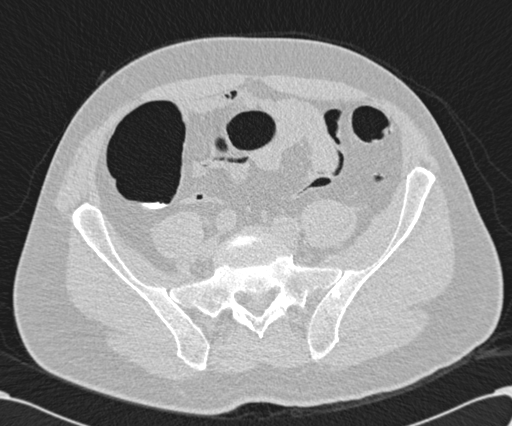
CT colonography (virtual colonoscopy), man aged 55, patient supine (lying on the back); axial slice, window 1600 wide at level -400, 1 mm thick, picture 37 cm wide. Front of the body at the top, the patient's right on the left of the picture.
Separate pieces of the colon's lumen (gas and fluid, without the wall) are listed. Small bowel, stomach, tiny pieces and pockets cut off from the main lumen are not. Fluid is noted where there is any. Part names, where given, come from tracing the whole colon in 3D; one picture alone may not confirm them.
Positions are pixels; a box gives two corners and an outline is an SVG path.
The slice lies about 5 cm below the top of the iliac crests. Colon lumen: 3 pieces.
Cecum, on the patient's right, at x1=107 y1=101 x2=184 y2=208: 5.3 cm wide, a little fluid, contrast-tagged, about 630 HU, up to 6 mm deep, fluid at x1=140 y1=201 x2=165 y2=208. Sigmoid colon, near the midline, at x1=227 y1=111 x2=274 y2=149: 2.7 cm wide. Sigmoid colon, on the patient's left, at x1=352 y1=106 x2=387 y2=141: 2.2 cm wide.
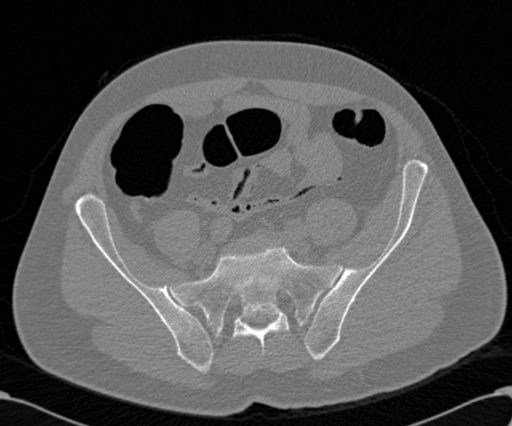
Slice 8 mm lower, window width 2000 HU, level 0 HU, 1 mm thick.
The open lumen of the colon shows in 4 places.
Cecum, on the patient's right, at x1=111 y1=105 x2=182 y2=196: 4.1 cm wide. Sigmoid colon, near the midline, at x1=203 y1=125 x2=236 y2=165: 2.0 cm wide. Sigmoid colon, near the midline, at x1=226 y1=109 x2=280 y2=155: 3.1 cm wide. Sigmoid colon, on the patient's left, at x1=333 y1=109 x2=384 y2=145: 2.0 cm wide.
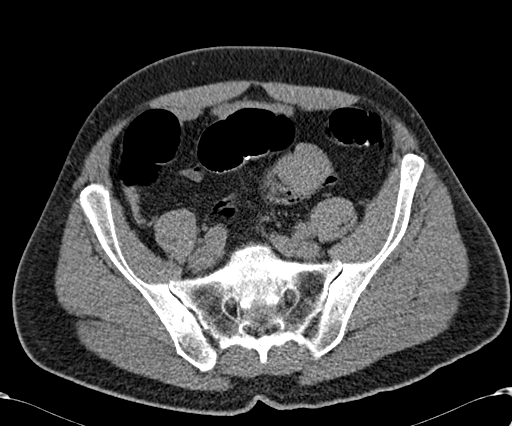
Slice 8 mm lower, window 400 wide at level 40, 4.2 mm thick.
4 separate pieces of colon lumen.
Cecum, on the patient's right, at x1=124 y1=110 x2=178 y2=180: 3.4 cm wide. Sigmoid colon, near the midline, at x1=199 y1=110 x2=271 y2=170: 3.1 cm wide. Sigmoid colon, near the midline, at x1=274 y1=117 x2=292 y2=148: 1.3 cm wide. Sigmoid colon, on the patient's left, at x1=331 y1=109 x2=378 y2=143: 1.9 cm wide.